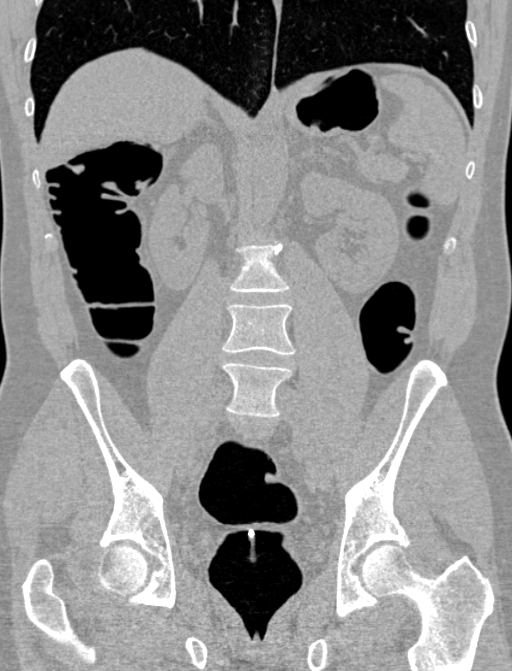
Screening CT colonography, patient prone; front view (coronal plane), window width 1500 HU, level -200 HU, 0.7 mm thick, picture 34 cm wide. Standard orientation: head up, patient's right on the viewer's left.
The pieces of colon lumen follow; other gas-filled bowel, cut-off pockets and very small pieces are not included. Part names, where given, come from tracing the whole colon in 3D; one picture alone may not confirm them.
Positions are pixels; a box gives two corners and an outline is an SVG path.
8 separate pieces of colon lumen.
Stretch from the hepatic flexure to the upper cecum or lowest ascending colon, on the patient's right, at outline M126 141L160 155L158 175L150 183L152 176L137 178L133 182L137 194L122 191L113 180L103 181L102 188L117 194L101 192L99 197L124 202L125 206L116 209L115 214H135L140 236L134 252L138 264L148 273L153 299L87 301L74 276L78 270L70 263L62 228L54 218V214L59 216L62 211L53 209L50 201L57 196L49 188H59L60 183L47 181L46 173L63 165L78 176L85 165L71 164L70 160Z: 4.5 cm wide, gas only. Stretch from the ascending colon to the cecum, on the patient's right, at x1=90 y1=306 x2=153 y2=339: 2.2 cm wide, no fluid. Cecum near the ascending colon, on the patient's right, at x1=109 y1=343 x2=137 y2=356: 0.8 cm wide, no fluid. Upper rectum or lowest sigmoid colon, near the midline, at x1=199 y1=442 x2=296 y2=523: 4.2 cm wide, filled with gas. Rectum, near the midline, at outline M239 531H247L246 558L250 563L260 556L255 550V531L278 532L282 537L280 546L301 576L299 587L268 619L261 639L257 630L250 635L242 616L210 581L209 567L218 549L228 535Z: 3.6 cm wide, gas-filled; some tagged residue lies along the wall. Descending colon, on the patient's left, at x1=360 y1=282 x2=414 y2=371: 2.8 cm wide, gas-filled, no fluid. Descending colon, on the patient's left, at x1=408 y1=217 x2=427 y2=236: 1.2 cm wide, gas only. Descending colon, on the patient's left, at x1=410 y1=195 x2=427 y2=206: 0.7 cm wide, no fluid.